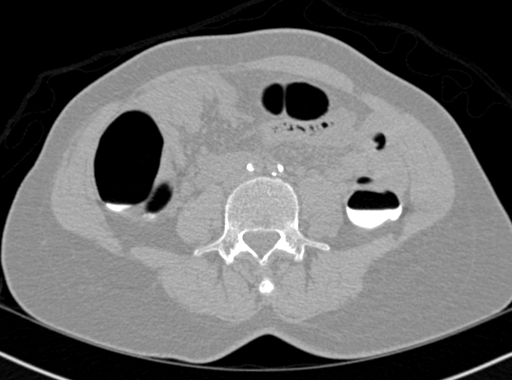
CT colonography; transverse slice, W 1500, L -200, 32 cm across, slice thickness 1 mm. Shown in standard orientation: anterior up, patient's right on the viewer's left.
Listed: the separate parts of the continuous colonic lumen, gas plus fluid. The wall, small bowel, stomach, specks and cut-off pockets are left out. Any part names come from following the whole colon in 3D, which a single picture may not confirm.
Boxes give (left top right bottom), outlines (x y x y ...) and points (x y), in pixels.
Patient supine (face up): fluid settles along the back wall.
Height: about 2 cm above the top of the iliac crests. Colon lumen: 5 pieces.
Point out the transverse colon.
Near the midline, (263 84 283 113), 1.2 cm wide, filled with gas; on the patient's left, (285 83 327 119), 2.1 cm wide, gas only.
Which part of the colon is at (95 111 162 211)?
Ascending colon near the cecum, 3.9 cm wide, about 5% fluid, tagged (540 HU), up to 7 mm deep, fluid at (105 201 133 211).
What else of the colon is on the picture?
Ascending colon, on the patient's right, (148 185 170 211), 0.9 cm wide, filled with gas.
Descending colon, on the patient's left, (346 191 401 228), 2.2 cm wide, fluid fills about 55%, tagged bright, near 990 HU, up to 15 mm deep, fluid at (346 205 401 228).